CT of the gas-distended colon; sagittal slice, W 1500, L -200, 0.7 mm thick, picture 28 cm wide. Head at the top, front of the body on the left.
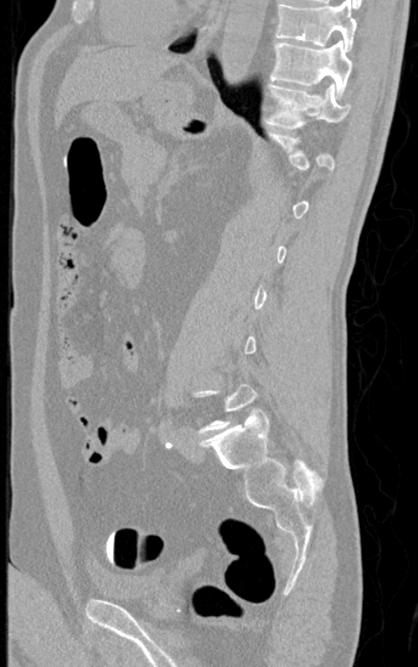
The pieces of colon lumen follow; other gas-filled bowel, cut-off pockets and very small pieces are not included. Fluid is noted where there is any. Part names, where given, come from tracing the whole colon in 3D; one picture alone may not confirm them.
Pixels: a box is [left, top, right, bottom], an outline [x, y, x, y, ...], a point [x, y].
Position: prone, as the fluid layers on the anterior side.
The plane lies 2 cm left of the midline. Colon lumen: 5 pieces.
Transverse colon at [68, 139, 105, 225]: 2.3 cm wide. Sigmoid colon at [107, 528, 136, 568]: 1.9 cm wide, fluid fills about 20%, tagged (920 HU), up to 7 mm deep, fluid at [107, 532, 116, 560]. Sigmoid colon at [146, 536, 162, 559]: 1.0 cm wide. Rectum at [193, 587, 241, 615]: 1.9 cm wide. Rectum at [220, 520, 274, 602]: 2.9 cm wide.